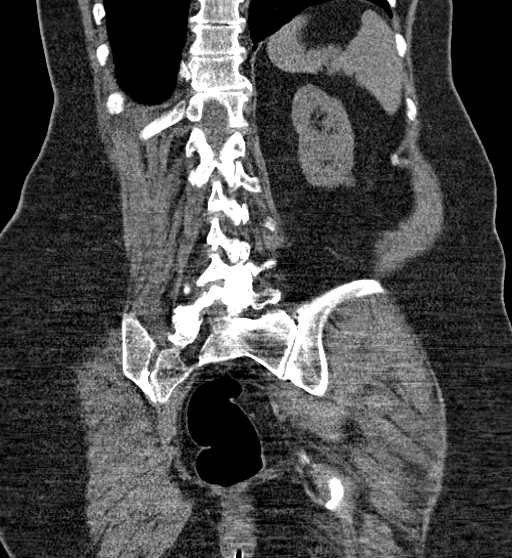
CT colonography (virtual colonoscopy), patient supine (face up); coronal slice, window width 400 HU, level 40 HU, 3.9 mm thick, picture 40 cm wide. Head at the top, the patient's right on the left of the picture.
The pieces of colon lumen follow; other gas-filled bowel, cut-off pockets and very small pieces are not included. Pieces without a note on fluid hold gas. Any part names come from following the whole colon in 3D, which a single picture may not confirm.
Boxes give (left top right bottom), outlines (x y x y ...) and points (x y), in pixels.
The open lumen of the colon shows in one place.
1. Rectum near the sigmoid colon: (189 379 259 483); 3.7 cm wide.